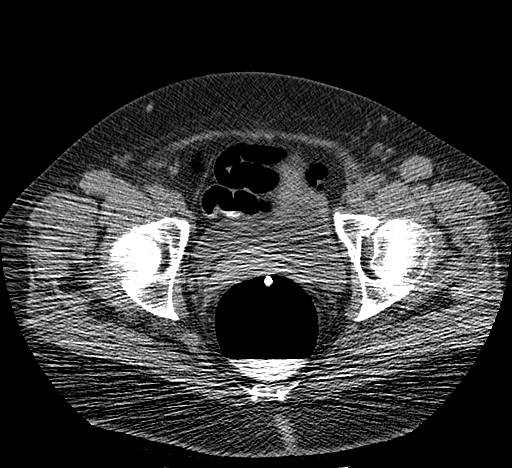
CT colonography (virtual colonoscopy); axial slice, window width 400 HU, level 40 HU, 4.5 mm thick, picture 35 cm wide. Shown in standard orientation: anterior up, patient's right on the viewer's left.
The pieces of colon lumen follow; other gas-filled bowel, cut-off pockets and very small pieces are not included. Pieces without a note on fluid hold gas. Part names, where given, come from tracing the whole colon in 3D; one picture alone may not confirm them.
Pixels: a box is [left, top, right, bottom], an outline [x, y, x, y, ...], a point [x, y].
The fluid lies against the posterior wall of the bowel, so the patient is supine (face up).
Height: about 13 cm below the top of the iliac crests. The open lumen of the colon shows in one place.
| Part | Side | Place | Width | Content |
| --- | --- | --- | --- | --- |
| colon | near the midline | [216, 277, 316, 381] | 6.2 cm | 20% of it is fluid, contrast-tagged, about 360 HU, up to 18 mm deep, fluid at [226, 356, 309, 381] |